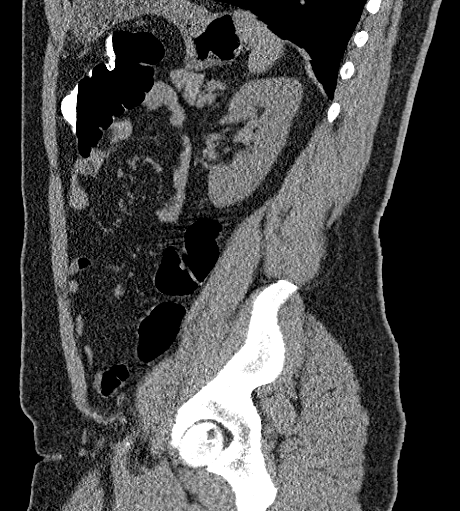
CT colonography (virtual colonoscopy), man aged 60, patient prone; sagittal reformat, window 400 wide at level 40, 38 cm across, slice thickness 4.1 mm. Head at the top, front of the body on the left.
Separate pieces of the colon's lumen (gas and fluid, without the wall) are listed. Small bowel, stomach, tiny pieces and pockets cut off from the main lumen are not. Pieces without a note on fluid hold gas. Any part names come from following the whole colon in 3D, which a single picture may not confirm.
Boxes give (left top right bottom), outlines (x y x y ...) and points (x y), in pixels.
The plane lies 6 cm left of the midline. Colon lumen: 4 pieces.
1. Transverse colon: outline (125 33 150 35 163 48 162 55 154 63 133 62 152 70 149 89 143 90 143 98 132 106 120 101 122 111 109 116 108 126 97 126 100 135 88 145 87 155 83 155 77 131 64 118 62 101 84 78 90 80 97 66 103 64 107 71 114 70 109 63 107 43); 3.7 cm wide; about 10% fluid, tagged bright, near 1570 HU, up to 15 mm deep, fluid at (107 38 117 69) and (61 86 78 130).
2. Sigmoid colon: outline (170 303 183 309 175 334 163 350 151 357 144 358 139 353 142 344 140 327 144 320 151 316 156 307); 2.7 cm wide.
3. Junction of the sigmoid and descending colon: outline (167 250 172 250 175 253 178 259 177 267 183 273 186 273 196 285 188 293 166 293 161 291 157 286 157 274 161 269); 2.3 cm wide.
4. Descending colon: (185 221 217 279); 2.3 cm wide.